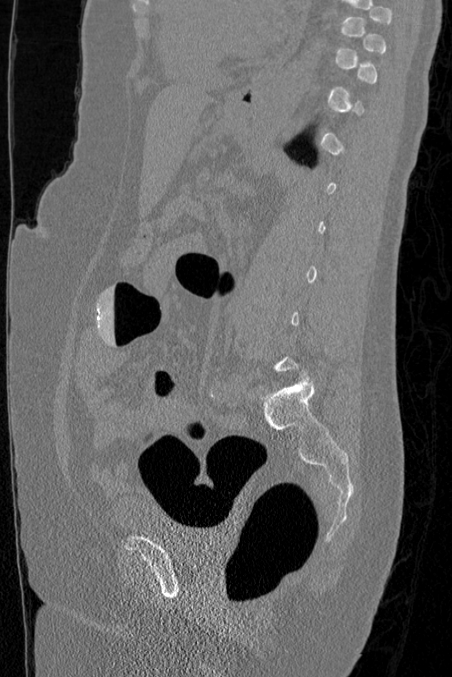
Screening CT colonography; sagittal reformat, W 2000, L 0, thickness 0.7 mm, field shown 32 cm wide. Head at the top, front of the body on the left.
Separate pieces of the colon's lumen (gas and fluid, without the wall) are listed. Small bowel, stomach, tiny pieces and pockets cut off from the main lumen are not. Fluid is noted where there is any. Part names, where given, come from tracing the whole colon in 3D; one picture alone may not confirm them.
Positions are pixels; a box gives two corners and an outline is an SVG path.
The fluid lies against the front wall of the bowel, so the patient is prone (lying on the front).
The plane lies 2 cm left of the midline. 4 separate pieces of colon lumen.
Transverse colon at x1=95 y1=282 x2=160 y2=345: 3.8 cm wide, about 35% fluid, tagged bright, near 320 HU, up to 16 mm deep, fluid at x1=95 y1=285 x2=116 y2=344. Sigmoid colon at outline M165 435L179 440L197 458L199 472L192 483L204 484L211 490L214 483L207 473V455L219 440L236 435L258 442L266 458L231 500L223 520L211 526L182 524L159 504L144 482L138 464L143 452Z: 3.8 cm wide, gas-filled; some tagged residue lies along the wall. Sigmoid colon at x1=176 y1=253 x2=232 y2=297: 2.7 cm wide. Rectum near the sigmoid colon at outline M285 483L298 486L311 502L317 522L313 547L302 565L284 574L270 591L243 600L230 599L227 567L222 565L239 548L254 503L273 486Z: 4.9 cm wide, gas, with bright residue at its wall.